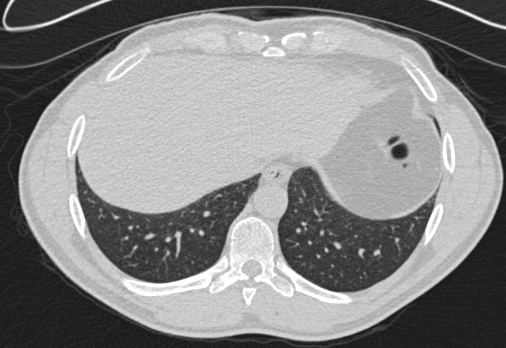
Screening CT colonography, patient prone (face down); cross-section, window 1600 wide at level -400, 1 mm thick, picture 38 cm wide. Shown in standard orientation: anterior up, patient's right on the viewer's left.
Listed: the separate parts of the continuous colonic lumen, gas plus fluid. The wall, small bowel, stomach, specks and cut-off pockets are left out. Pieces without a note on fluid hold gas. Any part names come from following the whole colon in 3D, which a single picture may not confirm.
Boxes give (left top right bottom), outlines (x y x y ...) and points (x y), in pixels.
Height: about 22 cm above the top of the iliac crests. The open lumen of the colon shows in one place.
| Part | Side | Place | Width |
| --- | --- | --- | --- |
| splenic flexure | on the patient's left | (392 145 405 157) | 0.9 cm |